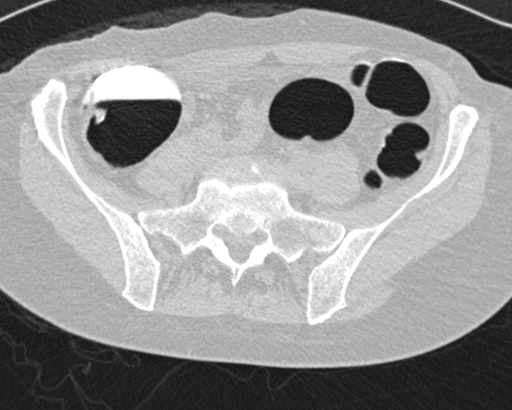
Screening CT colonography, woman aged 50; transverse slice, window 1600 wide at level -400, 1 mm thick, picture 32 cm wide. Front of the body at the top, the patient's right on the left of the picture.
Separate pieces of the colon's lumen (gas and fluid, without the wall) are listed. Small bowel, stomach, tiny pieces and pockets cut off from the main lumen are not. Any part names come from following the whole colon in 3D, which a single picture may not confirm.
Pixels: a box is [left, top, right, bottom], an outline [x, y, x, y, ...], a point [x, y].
Position: prone, as the fluid layers on the anterior side.
The slice lies about 5 cm below the top of the iliac crests. Colon lumen: 6 pieces.
| Part | Side | Place | Width | Content |
| --- | --- | --- | --- | --- |
| cecum near the ascending colon | on the patient's right | [88, 65, 180, 165] | 4.6 cm | fluid fills about 35%, tagged (670 HU), up to 25 mm deep, fluid at [93, 65, 180, 103] |
| sigmoid colon | on the patient's left | [269, 79, 352, 139] | 3.5 cm | no fluid |
| sigmoid colon | on the patient's left | [353, 65, 366, 84] | 0.7 cm | filled with gas |
| sigmoid-descending junction | on the patient's left | [365, 172, 380, 187] | 0.8 cm | gas only |
| sigmoid colon | on the patient's left | [366, 58, 428, 115] | 3.0 cm | no fluid |
| sigmoid colon near the descending colon | on the patient's left | [378, 124, 428, 176] | 2.1 cm | gas only |